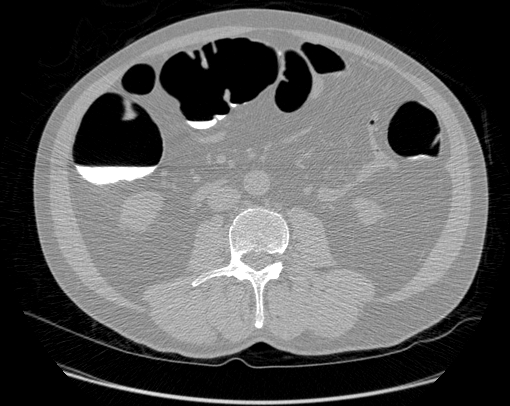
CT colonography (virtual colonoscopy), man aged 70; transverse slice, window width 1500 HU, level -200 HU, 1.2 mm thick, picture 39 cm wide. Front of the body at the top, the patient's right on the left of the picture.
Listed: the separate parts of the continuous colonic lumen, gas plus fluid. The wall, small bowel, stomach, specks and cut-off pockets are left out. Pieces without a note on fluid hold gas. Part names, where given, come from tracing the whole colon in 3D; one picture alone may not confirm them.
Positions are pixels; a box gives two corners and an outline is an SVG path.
The fluid lies against the back wall of the bowel, so the patient is supine (lying on the back).
Level: about 3 cm above the iliac crests. 3 separate pieces of colon lumen.
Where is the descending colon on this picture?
On the patient's left, x1=388 y1=102 x2=439 y2=155, 3.6 cm wide, gas-filled; some tagged residue lies along the wall.
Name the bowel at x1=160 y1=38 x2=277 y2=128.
Transverse colon, 4.1 cm wide, fluid fills about 5%, tagged (1110 HU), fluid at x1=188 y1=114 x2=224 y2=128.
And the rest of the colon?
Upper cecum or lowest ascending colon, on the patient's right, x1=73 y1=93 x2=161 y2=183, 5.0 cm wide, fluid fills about 20%, tagged (1160 HU), up to 16 mm deep, fluid at x1=77 y1=163 x2=155 y2=183.